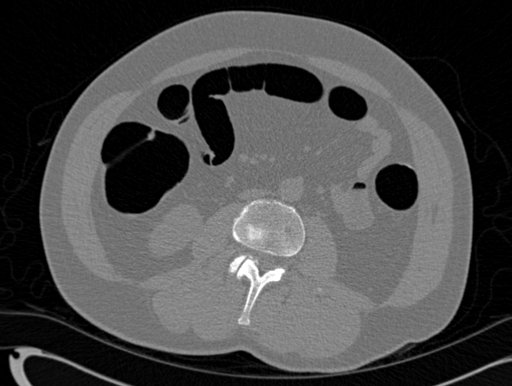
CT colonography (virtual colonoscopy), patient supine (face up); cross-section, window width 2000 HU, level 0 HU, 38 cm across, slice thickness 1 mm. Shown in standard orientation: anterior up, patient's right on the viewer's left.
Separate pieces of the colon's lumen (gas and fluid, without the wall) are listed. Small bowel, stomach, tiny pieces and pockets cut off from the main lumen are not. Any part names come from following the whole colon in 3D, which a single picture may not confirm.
Positions are pixels; a box gives two corners and an outline is an SVG path.
Level: about 4 cm above the top of the iliac crests. 2 separate pieces of colon lumen.
| Part | Side | Place | Width | Content |
| --- | --- | --- | --- | --- |
| upper cecum or lowest ascending colon | on the patient's right | x1=101 y1=122 x2=188 y2=212 | 4.6 cm | gas-filled, no fluid |
| descending colon | on the patient's left | x1=376 y1=164 x2=417 y2=209 | 3.0 cm | gas only |